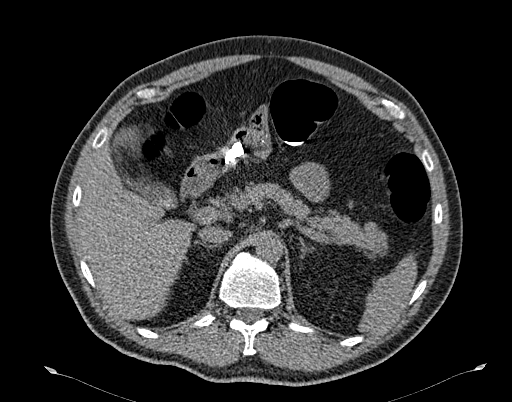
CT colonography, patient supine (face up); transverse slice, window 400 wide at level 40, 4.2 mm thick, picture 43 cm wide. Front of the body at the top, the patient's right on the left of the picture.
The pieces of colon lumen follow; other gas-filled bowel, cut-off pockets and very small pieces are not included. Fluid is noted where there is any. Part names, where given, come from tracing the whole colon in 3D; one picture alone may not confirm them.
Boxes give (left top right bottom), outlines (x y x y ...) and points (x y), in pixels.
Height: about 16 cm above the top of the iliac crests. The open lumen of the colon shows in 3 places.
1. Transverse colon near the right colic (hepatic) flexure, on the patient's right: (174 96 202 123); 2.0 cm wide.
2. Transverse colon, on the patient's left: (271 81 335 140); 3.8 cm wide; gas-filled; some tagged residue lies along the wall.
3. Descending colon, on the patient's left: (389 154 428 219); 2.8 cm wide.